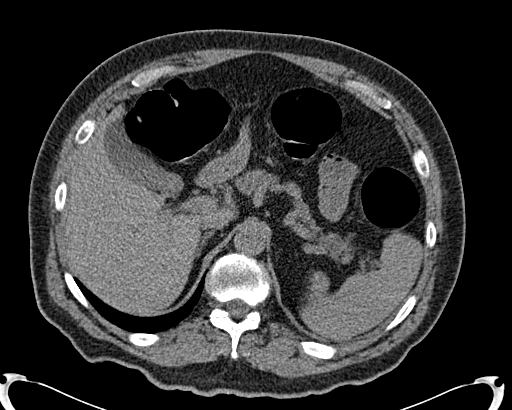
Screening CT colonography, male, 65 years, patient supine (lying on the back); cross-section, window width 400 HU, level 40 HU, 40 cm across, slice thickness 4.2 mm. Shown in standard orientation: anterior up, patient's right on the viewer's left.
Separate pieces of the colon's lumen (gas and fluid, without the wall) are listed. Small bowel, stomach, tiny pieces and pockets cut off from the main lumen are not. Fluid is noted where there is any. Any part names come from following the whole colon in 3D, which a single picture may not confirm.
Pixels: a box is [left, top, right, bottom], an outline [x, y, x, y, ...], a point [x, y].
The slice lies about 15 cm above the top of the iliac crests. Colon lumen: 4 pieces.
1. Hepatic flexure, on the patient's right: outline [174, 81, 181, 82, 192, 93, 213, 93, 223, 100, 227, 109, 225, 122, 214, 137, 190, 154, 169, 159, 133, 135, 127, 118, 133, 113, 136, 123, 143, 124, 136, 106, 144, 95, 153, 91, 164, 93, 177, 109, 180, 101, 165, 87]; 3.9 cm wide.
2. Transverse colon, on the patient's left: [273, 91, 339, 142]; 3.1 cm wide.
3. Transverse colon, on the patient's left: [286, 144, 313, 156]; 0.9 cm wide.
4. Descending colon near the left colic (splenic) flexure, on the patient's left: [363, 169, 418, 225]; 4.0 cm wide.